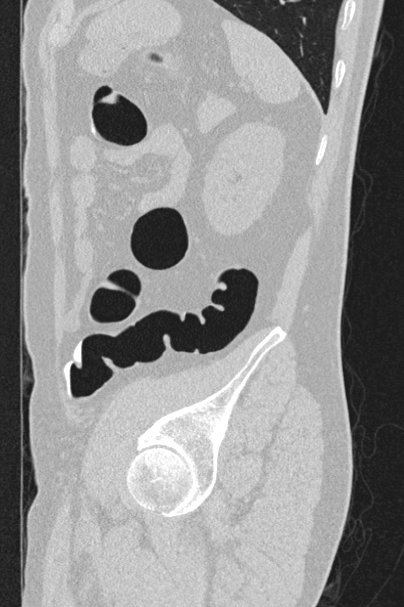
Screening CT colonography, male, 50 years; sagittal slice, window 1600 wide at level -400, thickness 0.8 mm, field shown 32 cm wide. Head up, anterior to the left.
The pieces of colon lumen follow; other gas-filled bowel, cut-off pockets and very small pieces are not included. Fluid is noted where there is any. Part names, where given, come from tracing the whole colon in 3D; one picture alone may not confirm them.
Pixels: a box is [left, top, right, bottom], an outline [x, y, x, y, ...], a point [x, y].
Position: prone (lying on the front), as the fluid layers on the front side.
The plane lies 9 cm left of the midline. Colon lumen: 5 pieces.
1. Stretch from the sigmoid colon to the descending colon: outline [231, 269, 251, 272, 257, 284, 249, 318, 223, 347, 206, 352, 197, 347, 192, 351, 176, 350, 170, 336, 164, 333, 164, 349, 155, 359, 120, 366, 101, 355, 111, 376, 90, 394, 68, 394, 64, 368, 72, 361, 82, 369, 82, 363, 74, 359, 81, 341, 93, 335, 115, 338, 158, 311, 176, 314, 181, 321, 190, 313, 204, 324, 205, 308, 225, 309, 213, 302, 212, 295, 216, 290, 227, 289, 220, 277]; 2.9 cm wide; about 5% fluid, contrast-tagged, about 610 HU, up to 7 mm deep, fluid at [74, 342, 82, 363] and [64, 361, 72, 395].
2. Sigmoid colon: [91, 289, 134, 321]; 2.4 cm wide.
3. Transverse colon: outline [103, 86, 109, 88, 110, 91, 97, 100, 99, 103, 115, 104, 119, 101, 119, 96, 122, 96, 137, 107, 146, 125, 145, 134, 141, 139, 130, 144, 123, 144, 105, 138, 98, 131, 92, 114, 95, 104, 94, 96]; 3.2 cm wide.
4. Sigmoid colon: outline [119, 270, 127, 270, 136, 275, 139, 281, 138, 294, 131, 293, 113, 282, 109, 278, 109, 276, 112, 273]; 1.4 cm wide.
5. Sigmoid colon: [131, 208, 187, 268]; 4.3 cm wide.